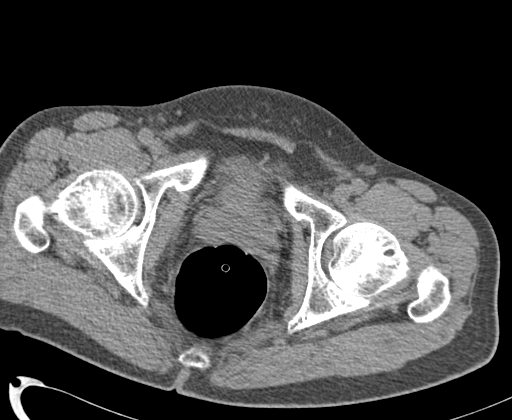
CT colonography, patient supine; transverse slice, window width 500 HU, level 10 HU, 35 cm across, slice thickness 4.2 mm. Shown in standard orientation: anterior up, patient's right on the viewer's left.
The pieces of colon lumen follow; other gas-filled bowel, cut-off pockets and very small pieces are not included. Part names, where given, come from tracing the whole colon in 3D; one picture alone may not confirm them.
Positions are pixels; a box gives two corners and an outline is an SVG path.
The slice lies about 16 cm below the iliac crests. One piece of colon lumen.
Rectum at x1=176 y1=247 x2=265 y2=334: 5.6 cm wide, gas only.
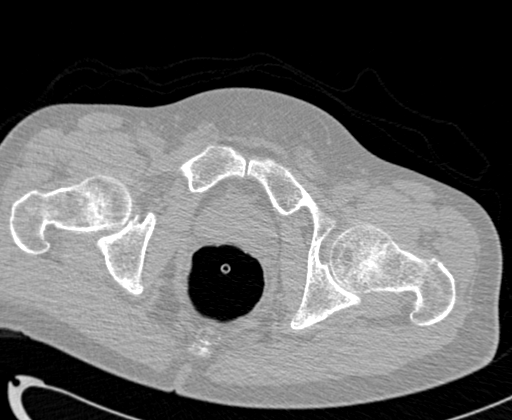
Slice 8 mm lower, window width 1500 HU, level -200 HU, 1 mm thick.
The open lumen of the colon shows in one place.
Rectum at x1=189 y1=245 x2=263 y2=320: 4.8 cm wide, filled with gas.
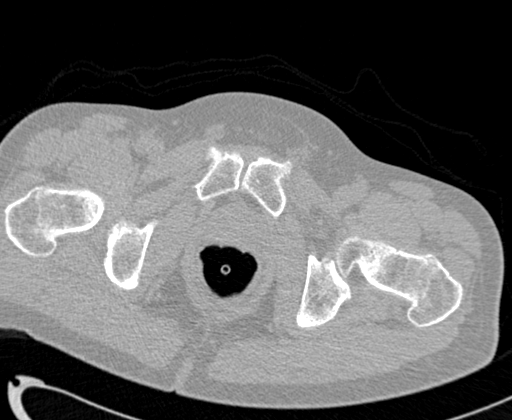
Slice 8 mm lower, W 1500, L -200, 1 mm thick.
The open lumen of the colon shows in one place.
Rectum at x1=201 y1=247 x2=256 y2=295: 3.0 cm wide, filled with gas.